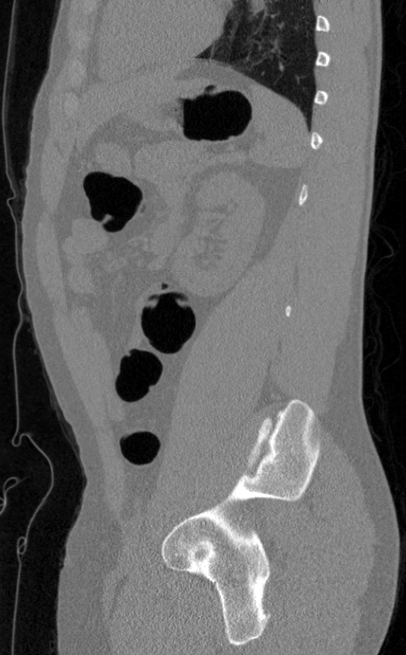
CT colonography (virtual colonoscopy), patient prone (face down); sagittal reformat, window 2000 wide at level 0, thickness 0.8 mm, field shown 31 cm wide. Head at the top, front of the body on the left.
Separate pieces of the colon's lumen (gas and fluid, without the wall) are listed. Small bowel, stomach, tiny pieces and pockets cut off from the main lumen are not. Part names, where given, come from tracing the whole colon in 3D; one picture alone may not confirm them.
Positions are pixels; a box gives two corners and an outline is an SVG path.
The plane lies 5 cm left of the midline. Colon lumen: 4 pieces.
1. Transverse colon: x1=84 y1=172 x2=140 y2=231; 2.9 cm wide; no fluid.
2. Sigmoid colon: x1=116 y1=350 x2=161 y2=400; 2.6 cm wide; gas-filled, no fluid.
3. Junction of the sigmoid and descending colon: x1=121 y1=432 x2=158 y2=464; 2.3 cm wide; gas only.
4. Sigmoid colon: x1=142 y1=293 x2=194 y2=352; 3.4 cm wide; gas only.